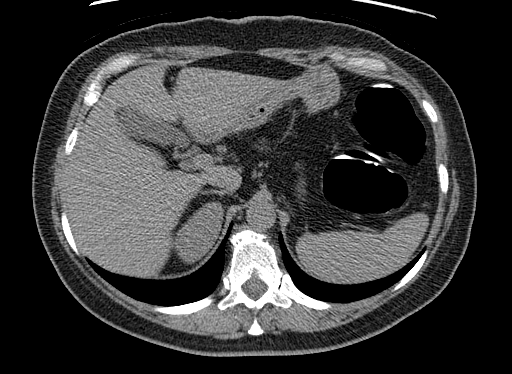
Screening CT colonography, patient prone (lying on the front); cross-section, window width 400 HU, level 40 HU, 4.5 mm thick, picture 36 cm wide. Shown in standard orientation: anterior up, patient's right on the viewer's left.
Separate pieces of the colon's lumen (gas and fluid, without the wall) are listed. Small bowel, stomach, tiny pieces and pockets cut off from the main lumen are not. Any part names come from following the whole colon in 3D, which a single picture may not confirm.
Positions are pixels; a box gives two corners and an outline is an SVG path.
The slice lies about 17 cm above the iliac crests. The open lumen of the colon shows in 2 places.
1. Descending colon near the left colic (splenic) flexure, on the patient's left: x1=324 y1=155 x2=402 y2=212; 3.4 cm wide; a little fluid, contrast-tagged, about 540 HU, up to 4 mm deep, fluid at x1=336 y1=155 x2=349 y2=160.
2. Left colic (splenic) flexure, on the patient's left: outline M376 84L390 85L399 92L422 127L424 138L411 148L412 151L421 149L416 160L410 161L370 141L361 133L359 125L362 115L357 100Z; 3.7 cm wide; a little fluid, contrast-tagged, about 430 HU, up to 4 mm deep, fluid at x1=372 y1=84 x2=391 y2=88.